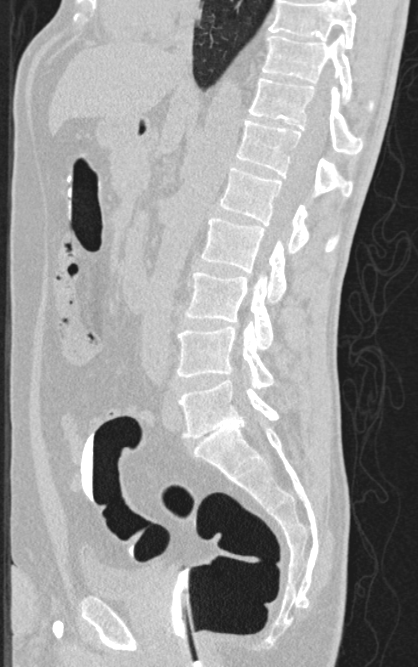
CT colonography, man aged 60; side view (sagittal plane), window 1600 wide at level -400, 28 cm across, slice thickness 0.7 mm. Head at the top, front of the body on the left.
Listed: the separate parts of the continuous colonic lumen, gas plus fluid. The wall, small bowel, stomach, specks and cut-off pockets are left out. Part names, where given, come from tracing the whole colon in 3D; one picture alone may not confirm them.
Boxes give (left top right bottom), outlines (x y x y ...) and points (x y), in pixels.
Patient prone (lying on the front): fluid settles along the anterior wall.
The plane lies in the midline. 4 separate pieces of colon lumen.
1. Transverse colon: (68 159 101 250); 2.0 cm wide; 5% of it is fluid, contrast-tagged, about 220 HU, up to 4 mm deep, fluid at (68 176 73 214).
2. Sigmoid colon: outline (121 417 134 419 140 436 135 446 123 446 119 452 116 467 120 496 132 513 161 526 168 535 163 551 145 560 135 557 135 546 147 527 124 540 119 537 103 514 107 504 91 500 82 484 82 456 89 437 109 420); 2.5 cm wide; fluid fills about 10%, tagged bright, near 1240 HU, up to 9 mm deep, fluid at (81 436 94 500).
3. Upper rectum or lowest sigmoid colon: (163 487 192 515); 1.6 cm wide; filled with gas.
4. Rectum: outline (213 493 233 499 261 520 276 539 277 592 270 602 263 603 266 620 255 632 196 630 193 610 174 605 175 598 183 597 174 594 181 572 210 565 218 556 248 564 261 560 257 555 220 547 220 531 209 538 199 534 199 507); 4.8 cm wide; about 5% fluid, tagged bright, near 630 HU, up to 12 mm deep, fluid at (174 570 191 611).